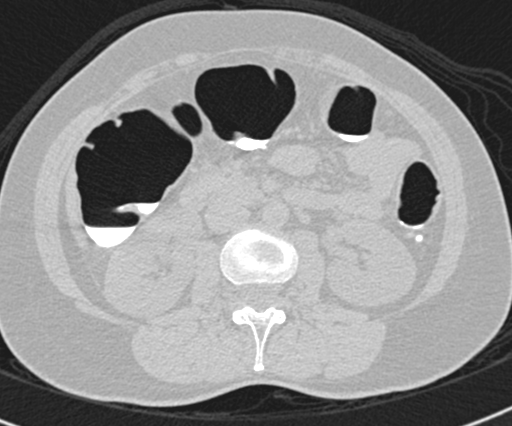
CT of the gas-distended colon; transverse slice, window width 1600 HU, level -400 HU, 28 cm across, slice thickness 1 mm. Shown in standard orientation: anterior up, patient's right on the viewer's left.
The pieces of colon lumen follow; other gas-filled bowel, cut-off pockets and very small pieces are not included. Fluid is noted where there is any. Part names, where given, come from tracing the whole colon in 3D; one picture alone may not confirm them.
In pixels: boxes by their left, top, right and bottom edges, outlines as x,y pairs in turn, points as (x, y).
Position: supine (lying on the back), as the fluid layers on the back side.
Height: about 7 cm above the iliac crests. Colon lumen: 5 pieces.
1. Stretch from the hepatic flexure to the cecum-ascending junction, on the patient's right: outline (141,110,150,112,188,140,191,154,151,211,142,212,131,201,111,209,117,214,132,213,137,221,122,241,101,245,86,229,77,156,83,147,95,147,86,140,95,128,108,121,118,128,123,122,122,114); 4.3 cm wide; about 10% fluid, tagged (1180 HU), up to 13 mm deep, fluid at (l=132, t=201, r=158, b=213) and (l=86, t=224, r=134, b=246).
2. Hepatic flexure, on the patient's right: (l=173, t=104, r=200, b=134); 1.1 cm wide.
3. Transverse colon, near the midline: (l=195, t=65, r=294, b=139); 3.5 cm wide; gas-filled; some tagged residue lies along the wall.
4. Transverse colon, on the patient's left: (l=329, t=87, r=375, b=140); 2.3 cm wide; about 10% fluid, tagged (1230 HU), up to 5 mm deep, fluid at (l=336, t=131, r=367, b=140).
5. Descending colon, on the patient's left: (l=399, t=163, r=438, b=224); 1.8 cm wide; gas-filled; some tagged residue lies along the wall.
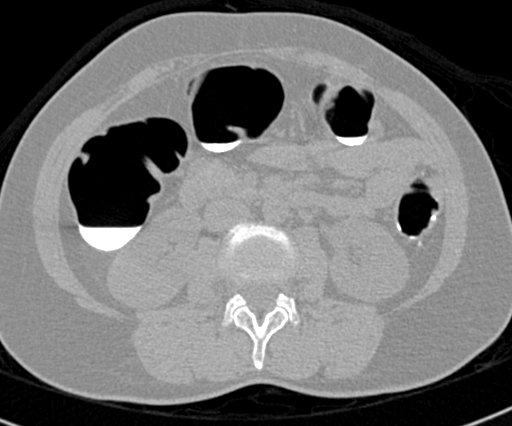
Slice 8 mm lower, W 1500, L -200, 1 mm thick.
The open lumen of the colon shows in 4 places.
1. Stretch from the hepatic flexure to the cecum-ascending junction, on the patient's right: outline (152,118,176,123,185,135,185,151,183,155,174,151,178,163,165,172,147,155,143,156,142,163,159,189,145,199,148,209,139,229,116,249,94,247,80,231,78,211,69,188,72,164,77,158,83,165,88,162,90,154,82,149,90,139,105,136,110,128,146,124); 4.0 cm wide; about 10% fluid, tagged bright, near 1160 HU, up to 15 mm deep, fluid at (l=80, t=224, r=140, b=250).
2. Transverse colon, near the midline: (l=192, t=66, r=283, b=142); 3.2 cm wide; gas, with bright residue at its wall.
3. Transverse colon, on the patient's left: (l=327, t=86, r=373, b=145); 2.0 cm wide; about 15% fluid, tagged (1460 HU), up to 7 mm deep, fluid at (l=336, t=134, r=366, b=145).
4. Descending colon, on the patient's left: (l=399, t=191, r=436, b=234); 1.7 cm wide; gas-filled; some tagged residue lies along the wall.
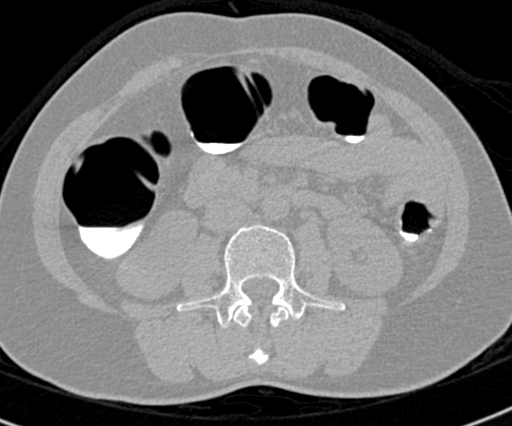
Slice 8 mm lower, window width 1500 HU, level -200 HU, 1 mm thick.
5 separate pieces of colon lumen.
1. Cecum-ascending junction, on the patient's right: (l=63, t=138, r=158, b=257); 3.9 cm wide; fluid fills about 15%, tagged (1150 HU), up to 18 mm deep, fluid at (l=79, t=225, r=128, b=257).
2. Hepatic flexure, on the patient's right: (l=151, t=132, r=169, b=154); 0.8 cm wide.
3. Transverse colon, near the midline: (l=182, t=67, r=270, b=142); 3.5 cm wide; gas, with bright residue at its wall.
4. Transverse colon, on the patient's left: (l=309, t=76, r=373, b=141); 2.2 cm wide; fluid fills about 5%, tagged bright, near 1310 HU, up to 5 mm deep, fluid at (l=343, t=133, r=364, b=141).
5. Descending colon, on the patient's left: (l=402, t=202, r=430, b=233); 1.4 cm wide; gas-filled; some tagged residue lies along the wall.